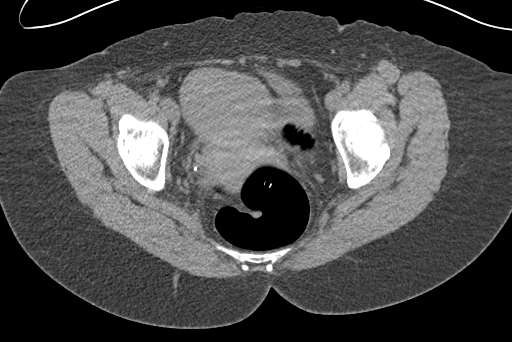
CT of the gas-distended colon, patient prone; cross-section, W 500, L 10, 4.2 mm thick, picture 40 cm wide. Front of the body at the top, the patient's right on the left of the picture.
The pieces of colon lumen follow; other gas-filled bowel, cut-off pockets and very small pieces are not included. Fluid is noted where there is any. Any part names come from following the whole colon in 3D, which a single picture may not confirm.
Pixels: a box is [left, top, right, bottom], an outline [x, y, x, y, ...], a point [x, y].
Level: about 12 cm below the iliac crests. Colon lumen: one piece.
1. Rectum near the sigmoid colon, near the midline: [216, 171, 308, 248]; 3.5 cm wide.
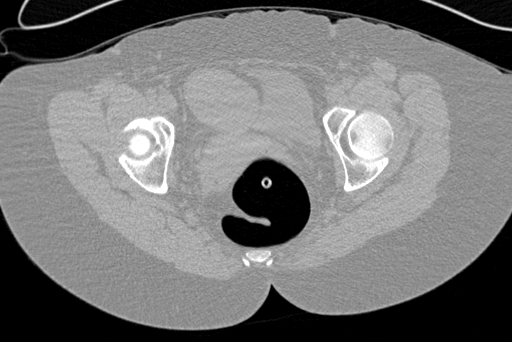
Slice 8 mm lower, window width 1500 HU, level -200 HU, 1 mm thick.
Colon lumen: one piece.
1. Rectum near the sigmoid colon, near the midline: [222, 160, 309, 246]; 4.3 cm wide.
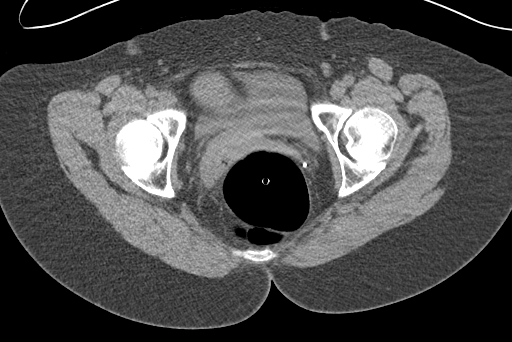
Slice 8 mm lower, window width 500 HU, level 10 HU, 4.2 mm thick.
2 separate pieces of colon lumen.
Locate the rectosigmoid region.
Near the midline, [249, 230, 275, 242], 0.9 cm wide.
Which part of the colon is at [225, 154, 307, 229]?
Rectum, 5.3 cm wide.